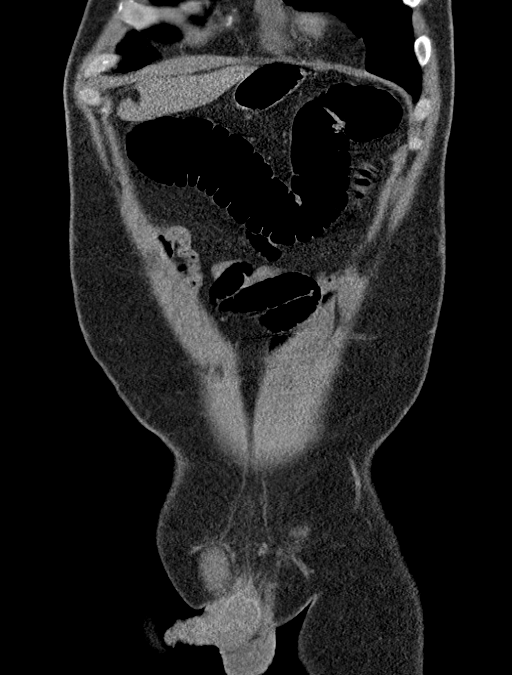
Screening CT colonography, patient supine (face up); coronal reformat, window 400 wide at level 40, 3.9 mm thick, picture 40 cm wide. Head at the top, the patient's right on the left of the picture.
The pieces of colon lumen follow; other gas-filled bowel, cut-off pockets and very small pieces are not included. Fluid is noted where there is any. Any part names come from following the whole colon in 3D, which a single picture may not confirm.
In pixels: boxes by their left, top, right and bottom edges, outlines as x,y pairs in turn, points as (x, y).
Colon lumen: 2 pieces.
Colonic loop, across the midline, at outline (311,102,333,121,332,133,344,137,347,145,335,152,347,154,343,168,348,171,339,175,347,178,345,188,333,189,345,194,345,204,334,206,337,215,307,239,294,233,292,242,275,241,272,229,263,233,264,224,255,232,247,225,249,214,239,221,229,211,231,200,225,205,215,200,219,185,207,193,208,187,198,184,200,174,189,182,189,171,181,184,157,179,128,153,131,135,143,124,162,118,207,121,211,131,217,126,227,138,246,141,251,155,270,170,268,179,280,182,301,208,292,185,301,176,292,158,294,125): 4.7 cm wide. Colonic loop, on the patient's left, at outline (338,85,349,87,347,98,350,103,355,100,354,89,359,86,384,92,397,103,399,108,395,107,394,111,399,117,398,122,382,134,354,139,347,133,350,122,322,99): 3.4 cm wide.